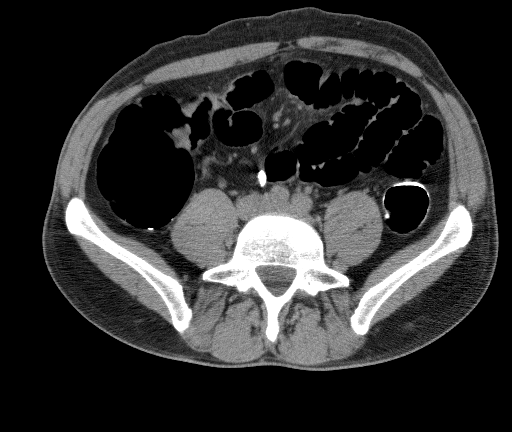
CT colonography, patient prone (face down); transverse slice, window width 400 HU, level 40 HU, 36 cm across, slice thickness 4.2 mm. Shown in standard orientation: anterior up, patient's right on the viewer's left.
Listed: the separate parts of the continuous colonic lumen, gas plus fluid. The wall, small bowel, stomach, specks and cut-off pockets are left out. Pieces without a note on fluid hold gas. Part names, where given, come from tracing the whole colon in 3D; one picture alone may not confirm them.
Positions are pixels; a box gives two corners and an outline is an SVG path.
The slice lies about 2 cm below the top of the iliac crests. Colon lumen: 3 pieces.
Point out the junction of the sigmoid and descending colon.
On the patient's left, x1=386 y1=187 x2=427 y2=230, 2.4 cm wide, gas, with bright residue at its wall.
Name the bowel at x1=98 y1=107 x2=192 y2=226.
Cecum near the ascending colon, 5.2 cm wide.
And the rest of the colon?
Cecum near the ascending colon, on the patient's right, outline M154 97L167 100L175 107V110L177 112V118L175 123L172 124L170 127H168L157 119L145 104L146 101L151 100Z, 1.5 cm wide.